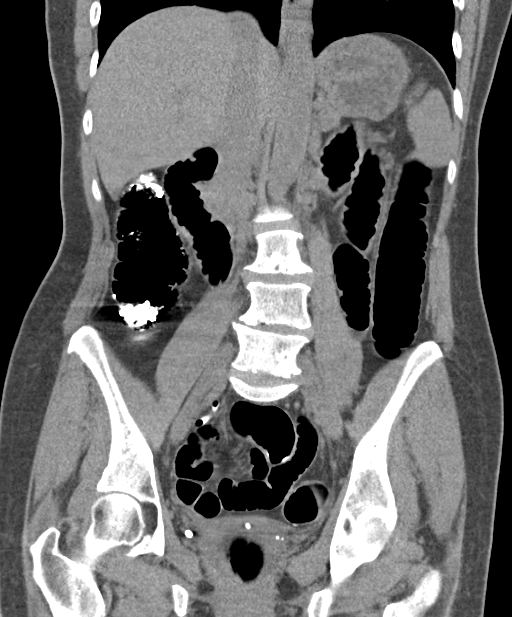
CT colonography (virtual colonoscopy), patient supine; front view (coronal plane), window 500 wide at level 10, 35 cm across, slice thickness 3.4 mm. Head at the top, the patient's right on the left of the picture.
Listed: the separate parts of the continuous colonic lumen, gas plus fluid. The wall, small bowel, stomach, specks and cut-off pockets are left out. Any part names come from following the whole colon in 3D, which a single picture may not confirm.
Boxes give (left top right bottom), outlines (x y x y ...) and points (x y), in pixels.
The open lumen of the colon shows in 5 places.
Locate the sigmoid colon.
Near the midline, outline (238 403 274 407 285 414 291 425 293 439 290 449 279 460 273 461 268 448 258 443 251 433 236 428 233 412), 2.6 cm wide, no fluid; on the patient's left, (285 488 315 521), 1.9 cm wide, no fluid.
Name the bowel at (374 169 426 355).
Descending colon near the sigmoid colon, 3.1 cm wide, gas-filled, no fluid.
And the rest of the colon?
Ascending colon, on the patient's right, (113 176 186 327), 4.1 cm wide, 15% of it is fluid, tagged bright, near 830 HU, fluid at (115 286 168 326).
Rectum, near the midline, (238 550 256 573), 1.1 cm wide, no fluid.